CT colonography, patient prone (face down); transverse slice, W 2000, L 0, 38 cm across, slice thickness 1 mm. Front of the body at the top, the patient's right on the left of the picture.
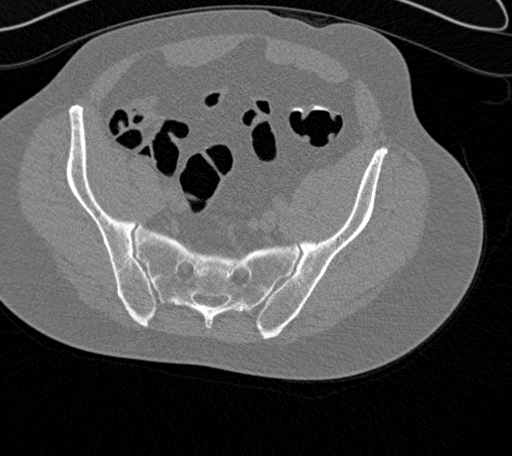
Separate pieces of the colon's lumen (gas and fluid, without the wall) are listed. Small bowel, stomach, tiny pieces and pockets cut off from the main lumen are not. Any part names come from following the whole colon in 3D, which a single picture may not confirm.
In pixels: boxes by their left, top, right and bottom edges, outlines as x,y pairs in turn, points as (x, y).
Level: about 7 cm below the top of the iliac crests. The open lumen of the colon shows in 3 places.
| Part | Side | Place | Width | Content |
| --- | --- | --- | --- | --- |
| sigmoid colon | on the patient's right | outline (196,154,199,154,205,160,215,171,219,179,211,195,204,200,203,207,195,211,190,201,201,202,202,200,194,194,184,191,180,176,187,167,189,159) | 2.5 cm | gas-filled, no fluid |
| sigmoid colon | near the midline | outline (218,145,225,146,230,153,232,161,229,169,225,173,219,170,214,160,207,152,207,149,210,149) | 1.4 cm | gas-filled, no fluid |
| sigmoid colon near the descending colon | on the patient's left | outline (316,105,326,108,332,121,337,116,341,119,341,126,338,131,336,133,330,131,326,135,327,142,323,145,312,144,310,142,311,137,306,133,301,135,296,132,290,122,290,115,293,108,303,109,300,113,300,119,302,121,309,115,307,110) | 2.0 cm | 10% of it is fluid, tagged (690 HU), fluid at (l=307, t=105, r=326, b=113) and (l=294, t=108, r=303, b=112) |
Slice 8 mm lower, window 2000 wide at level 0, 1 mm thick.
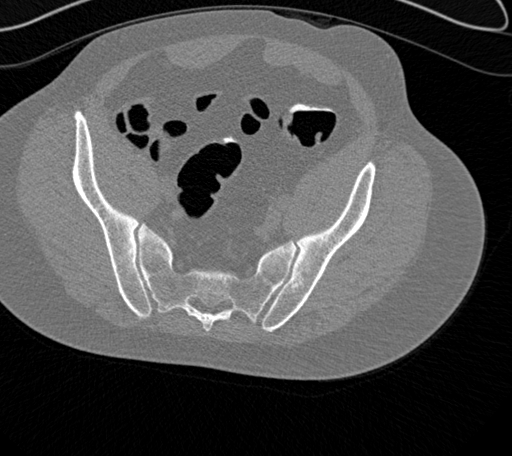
Colon lumen: 2 pieces.
| Part | Side | Place | Width | Content |
| --- | --- | --- | --- | --- |
| sigmoid colon | on the patient's right | outline (223,138,235,140,240,151,239,162,228,175,215,173,214,178,219,187,209,193,212,199,210,206,199,216,189,215,180,202,183,189,178,185,178,175,191,157) | 2.7 cm | fluid fills about 5%, tagged (640 HU), up to 6 mm deep, fluid at (l=215, t=138, r=235, b=145) |
| sigmoid colon near the descending colon | on the patient's left | (l=288, t=104, r=334, b=145) | 2.1 cm | 15% of it is fluid, tagged (900 HU), up to 7 mm deep, fluid at (l=292, t=104, r=323, b=112) |
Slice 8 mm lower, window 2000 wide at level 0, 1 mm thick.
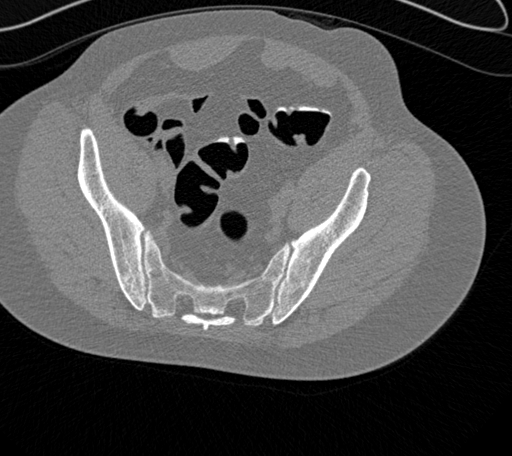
The open lumen of the colon shows in 4 places.
| Part | Side | Place | Width | Content |
| --- | --- | --- | --- | --- |
| sigmoid colon | on the patient's right | outline (189,162,193,162,219,185,217,188,205,184,198,186,205,194,216,195,217,200,209,215,196,225,186,224,181,219,182,215,190,214,193,210,186,203,178,204,175,200,177,177) | 1.8 cm | no fluid |
| sigmoid colon | near the midline | outline (223,137,240,137,244,140,247,149,247,156,243,166,239,170,234,171,227,168,224,172,224,178,203,160,198,153,204,147,212,144,216,139) | 2.4 cm | fluid fills about 15%, tagged bright, near 770 HU, up to 9 mm deep, fluid at (l=214, t=137, r=244, b=148) |
| rectosigmoid region | near the midline | (l=221, t=212, r=246, b=238) | 1.7 cm | no fluid |
| sigmoid colon | on the patient's left | (l=269, t=107, r=329, b=144) | 2.1 cm | fluid fills about 15%, contrast-tagged, about 680 HU, up to 6 mm deep, fluid at (l=278, t=107, r=328, b=114) |